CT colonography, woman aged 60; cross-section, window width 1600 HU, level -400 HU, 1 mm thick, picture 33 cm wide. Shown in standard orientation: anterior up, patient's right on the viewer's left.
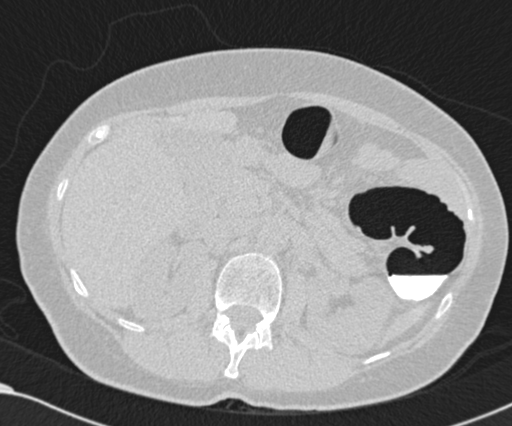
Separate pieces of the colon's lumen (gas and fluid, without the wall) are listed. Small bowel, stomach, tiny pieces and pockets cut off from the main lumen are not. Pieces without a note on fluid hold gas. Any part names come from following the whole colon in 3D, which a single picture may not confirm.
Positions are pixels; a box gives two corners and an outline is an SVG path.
Patient supine (lying on the back): fluid settles along the posterior wall.
Level: about 9 cm above the top of the iliac crests. Colon lumen: 2 pieces.
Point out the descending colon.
On the patient's left, outline M386 187L416 189L435 196L462 222L460 260L435 290L421 299L398 295L389 280L387 262L398 248L411 251L419 259L423 256L421 252L430 254L434 246L409 240L416 229L414 224L400 235L392 224L390 236L375 238L364 233L350 217L354 196Z, 2.7 cm wide, fluid fills about 15%, tagged (920 HU), up to 18 mm deep, fluid at x1=389 y1=273 x2=446 y2=300.
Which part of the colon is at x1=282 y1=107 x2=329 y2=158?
Transverse colon, 2.6 cm wide.
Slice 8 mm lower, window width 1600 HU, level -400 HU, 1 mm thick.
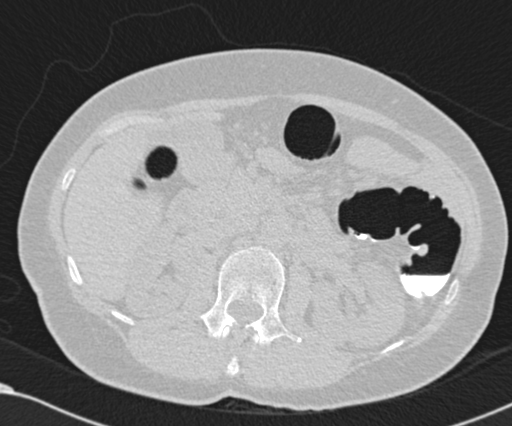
Colon lumen: 3 pieces.
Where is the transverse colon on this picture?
On the patient's left, x1=285 y1=106 x2=339 y2=159, 3.0 cm wide.
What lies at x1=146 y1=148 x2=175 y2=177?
Hepatic flexure, 1.7 cm wide.
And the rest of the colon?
Descending colon, on the patient's left, outline M408 187L426 192L430 201L438 198L440 207L446 209L447 217L459 228V243L446 281L434 294L420 297L408 293L401 279L402 268L413 264L412 257H424L429 251L426 242L409 241L411 233L421 228L419 222L403 233L396 226L386 238H375L368 232L367 237L359 238L349 225L344 231L339 221L340 205L357 193L390 188L399 195Z, 2.9 cm wide, 15% of it is fluid, contrast-tagged, about 1000 HU, up to 17 mm deep, fluid at x1=357 y1=233 x2=368 y2=238 and x1=401 y1=272 x2=448 y2=297.
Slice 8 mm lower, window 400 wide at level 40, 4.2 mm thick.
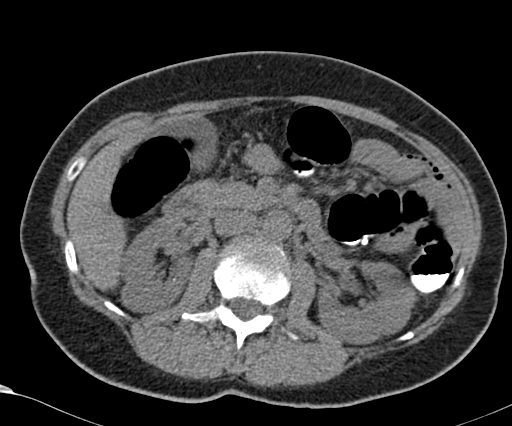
The open lumen of the colon shows in 5 places.
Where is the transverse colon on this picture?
On the patient's left, x1=289 y1=108 x2=348 y2=162, 3.0 cm wide.
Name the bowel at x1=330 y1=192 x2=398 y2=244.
Descending colon, 2.5 cm wide, about 5% fluid, tagged bright, near 340 HU, up to 6 mm deep, fluid at x1=342 y1=236 x2=365 y2=244.
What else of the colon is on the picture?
Hepatic flexure, on the patient's right, outline M161 138L176 143L184 152L187 160L184 174L173 186L161 190L157 199L146 208L135 213L122 211L114 199L122 170L128 166L134 167L141 148Z, 3.1 cm wide.
Descending colon, on the patient's left, x1=405 y1=195 x2=421 y2=215, 1.0 cm wide.
Descending colon, on the patient's left, x1=412 y1=243 x2=450 y2=292, 2.0 cm wide, 45% of it is fluid, tagged bright, near 1120 HU, up to 16 mm deep, fluid at x1=412 y1=268 x2=448 y2=292.